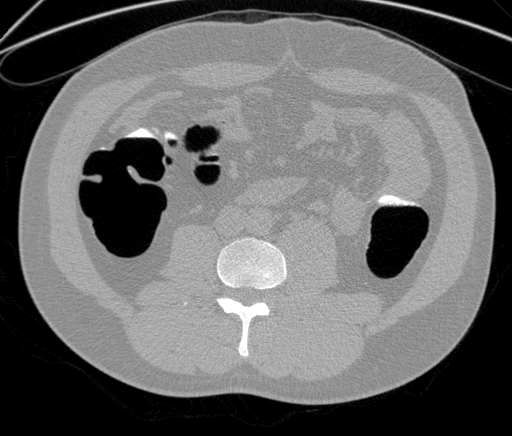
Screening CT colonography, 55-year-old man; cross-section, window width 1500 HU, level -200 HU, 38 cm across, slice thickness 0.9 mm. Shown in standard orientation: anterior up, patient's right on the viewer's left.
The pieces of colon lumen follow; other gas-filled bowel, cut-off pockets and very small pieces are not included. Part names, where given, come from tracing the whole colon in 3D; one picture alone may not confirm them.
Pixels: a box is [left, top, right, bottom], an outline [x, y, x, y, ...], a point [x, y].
The fluid lies against the front wall of the bowel, so the patient is prone.
Level: about 4 cm above the iliac crests. The open lumen of the colon shows in 4 places.
1. Ascending colon, on the patient's right: [79, 128, 165, 256]; 4.9 cm wide; 5% of it is fluid, contrast-tagged, about 600 HU, up to 10 mm deep, fluid at [125, 128, 158, 141].
2. Transverse colon, on the patient's right: [186, 126, 217, 150]; 1.6 cm wide; gas-filled, no fluid.
3. Transverse colon, on the patient's right: [195, 165, 218, 183]; 1.3 cm wide; gas only.
4. Descending colon, on the patient's left: [366, 195, 427, 277]; 4.0 cm wide; 10% of it is fluid, tagged bright, near 530 HU, up to 10 mm deep, fluid at [379, 195, 420, 207].